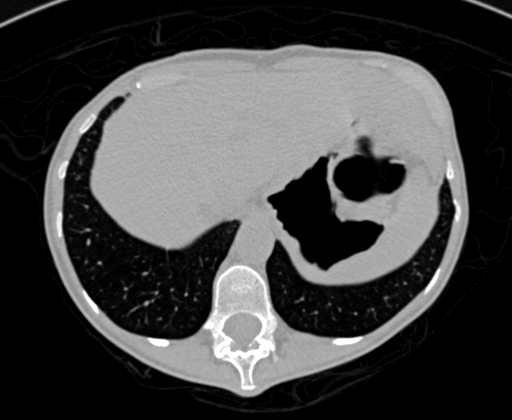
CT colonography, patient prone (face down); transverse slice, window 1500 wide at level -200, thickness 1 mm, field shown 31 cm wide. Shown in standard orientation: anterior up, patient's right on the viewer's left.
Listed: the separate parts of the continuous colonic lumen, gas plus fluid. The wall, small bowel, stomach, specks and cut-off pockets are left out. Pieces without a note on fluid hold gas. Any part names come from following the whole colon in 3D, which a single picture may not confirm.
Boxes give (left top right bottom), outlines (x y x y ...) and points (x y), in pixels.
Level: about 15 cm above the top of the iliac crests. The open lumen of the colon shows in one place.
1. Left colic (splenic) flexure, on the patient's left: outline (364 144 369 155 376 161 387 159 390 164 402 165 404 173 399 185 390 192 376 190 362 200 355 200 348 198 337 186 334 174 336 167 342 161 355 156 367 157 369 155 362 148); 2.5 cm wide.